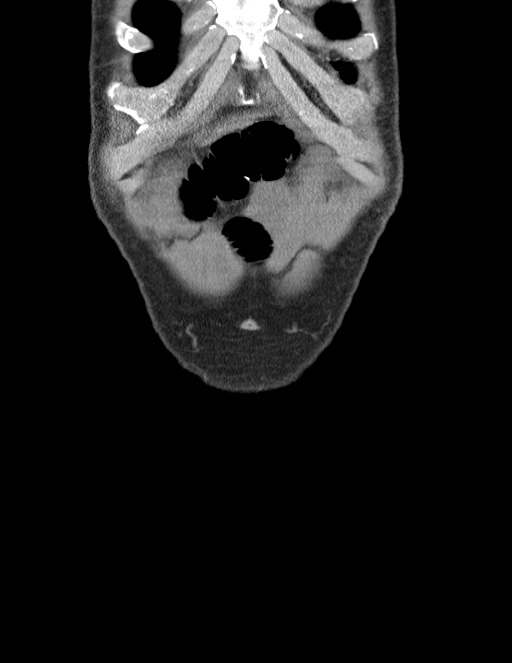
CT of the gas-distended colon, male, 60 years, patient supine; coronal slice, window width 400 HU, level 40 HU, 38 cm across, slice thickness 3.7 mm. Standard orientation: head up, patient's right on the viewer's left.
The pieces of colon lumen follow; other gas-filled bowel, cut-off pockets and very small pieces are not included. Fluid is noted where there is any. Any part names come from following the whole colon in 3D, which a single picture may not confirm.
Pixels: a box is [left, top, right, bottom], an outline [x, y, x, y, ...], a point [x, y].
Colon lumen: one piece.
Transverse colon, near the midline, at outline [262, 123, 283, 130, 293, 144, 282, 156, 284, 163, 280, 174, 271, 178, 263, 177, 261, 170, 256, 178, 241, 174, 246, 182, 242, 195, 223, 196, 216, 189, 206, 188, 205, 196, 211, 203, 209, 211, 195, 208, 190, 186, 193, 171, 197, 169, 207, 176, 211, 156, 219, 161, 214, 145, 234, 135, 241, 144, 243, 132, 250, 137, 250, 129]: 2.9 cm wide.